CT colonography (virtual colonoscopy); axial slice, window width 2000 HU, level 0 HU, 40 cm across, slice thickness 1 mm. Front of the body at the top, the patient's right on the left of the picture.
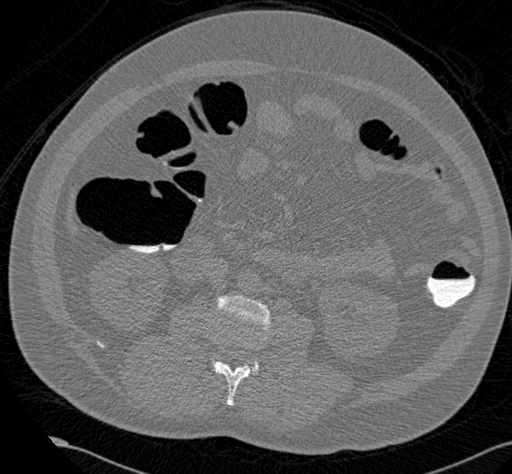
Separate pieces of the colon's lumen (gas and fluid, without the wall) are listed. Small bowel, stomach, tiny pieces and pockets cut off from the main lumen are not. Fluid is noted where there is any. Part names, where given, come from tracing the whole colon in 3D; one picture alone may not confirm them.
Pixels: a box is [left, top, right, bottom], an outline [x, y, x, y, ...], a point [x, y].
Patient supine (lying on the back): fluid settles along the back wall.
The slice lies about 6 cm above the iliac crests. The open lumen of the colon shows in 8 places.
1. Hepatic flexure running into the ascending colon, on the patient's right: [77, 178, 195, 252]; 4.7 cm wide; fluid fills about 5%, tagged (760 HU), up to 9 mm deep, fluid at [125, 242, 175, 252].
2. Transverse colon, on the patient's right: [136, 111, 190, 157]; 2.9 cm wide.
3. Transverse colon near the hepatic flexure, on the patient's right: [170, 153, 194, 165]; 0.7 cm wide.
4. Hepatic flexure, on the patient's right: [174, 171, 204, 196]; 1.7 cm wide.
5. Transverse colon, on the patient's right: [189, 106, 205, 130]; 0.4 cm wide.
6. Transverse colon, near the midline: [195, 82, 246, 134]; 2.9 cm wide.
7. Transverse colon, on the patient's left: outline [373, 120, 382, 122, 391, 131, 387, 138, 388, 140, 397, 136, 397, 146, 405, 149, 405, 153, 401, 157, 395, 158, 392, 153, 385, 154, 381, 151, 381, 148, 376, 150, 370, 148, 361, 140, 360, 131, 362, 125]; 2.2 cm wide.
8. Descending colon, on the patient's left: [431, 262, 470, 307]; 2.9 cm wide; about 70% fluid, tagged (960 HU), up to 25 mm deep, fluid at [431, 276, 470, 307].